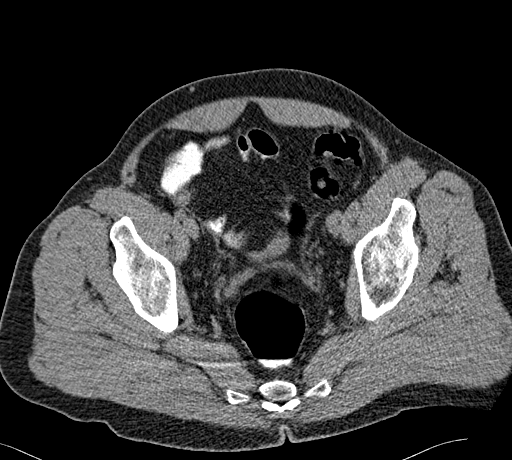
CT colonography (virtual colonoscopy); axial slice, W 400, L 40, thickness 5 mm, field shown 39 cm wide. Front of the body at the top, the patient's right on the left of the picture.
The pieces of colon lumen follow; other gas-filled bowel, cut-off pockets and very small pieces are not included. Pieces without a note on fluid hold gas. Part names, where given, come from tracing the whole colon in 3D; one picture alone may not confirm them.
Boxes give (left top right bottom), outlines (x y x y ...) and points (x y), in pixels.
Position: supine (face up), as the fluid layers on the posterior side.
Height: about 13 cm below the top of the iliac crests. Colon lumen: 2 pieces.
| Part | Side | Place | Width | Content |
| --- | --- | --- | --- | --- |
| rectum near the sigmoid colon | near the midline | (236 295 303 366) | 4.3 cm | 10% of it is fluid, tagged bright, near 340 HU, up to 8 mm deep, fluid at (259 356 291 366) |
| sigmoid colon | on the patient's left | outline (323 135 339 136 342 145 347 144 349 140 352 139 355 140 358 144 353 154 349 153 346 156 342 156 335 154 331 149 324 148 321 150 318 147 317 141) | 1.1 cm | gas |